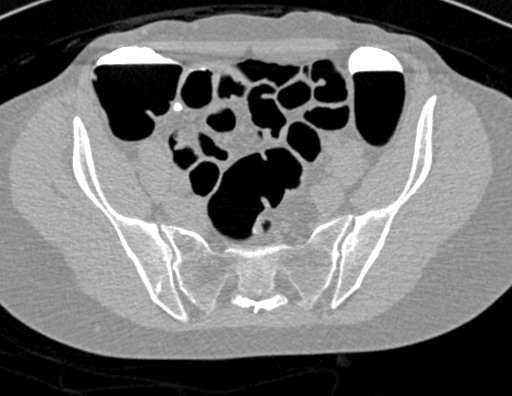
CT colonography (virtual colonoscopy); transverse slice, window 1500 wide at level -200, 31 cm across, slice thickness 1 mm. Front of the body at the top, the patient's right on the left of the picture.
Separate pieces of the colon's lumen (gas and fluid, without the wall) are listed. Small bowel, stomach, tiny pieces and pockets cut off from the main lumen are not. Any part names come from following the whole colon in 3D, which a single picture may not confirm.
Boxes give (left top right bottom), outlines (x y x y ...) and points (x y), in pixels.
Position: prone, as the fluid layers on the front side.
Height: about 6 cm below the iliac crests. The open lumen of the colon shows in 3 places.
1. Cecum, on the patient's right: (93 47 181 140); 4.0 cm wide; fluid fills about 20%, contrast-tagged, about 1900 HU, up to 13 mm deep, fluid at (97 47 176 67).
2. Sigmoid colon, near the midline: outline (280 148 288 151 300 166 297 185 285 187 273 207 264 195 259 196 263 208 256 215 249 235 236 238 222 233 209 215 208 204 219 189 224 173 242 158 256 153 267 161 265 152); 2.9 cm wide; filled with gas.
3. Sigmoid colon near the descending colon, on the patient's left: (353 47 404 144); 3.0 cm wide; 25% of it is fluid, contrast-tagged, about 1180 HU, up to 17 mm deep, fluid at (353 47 401 74).